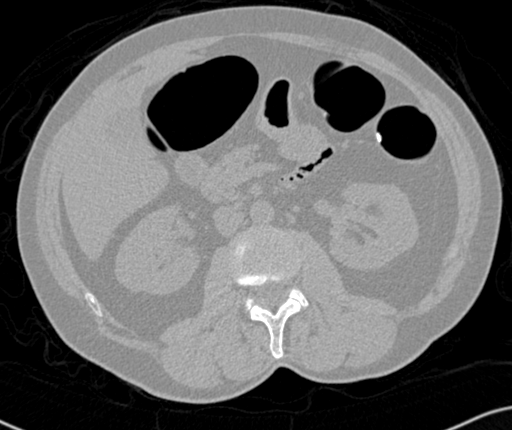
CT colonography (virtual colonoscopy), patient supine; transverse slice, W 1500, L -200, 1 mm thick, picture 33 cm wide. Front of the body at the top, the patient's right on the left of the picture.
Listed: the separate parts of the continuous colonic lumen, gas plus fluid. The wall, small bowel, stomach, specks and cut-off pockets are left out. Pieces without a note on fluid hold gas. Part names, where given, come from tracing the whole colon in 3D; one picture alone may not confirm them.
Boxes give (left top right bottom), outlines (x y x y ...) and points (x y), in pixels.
Height: about 6 cm above the iliac crests. The open lumen of the colon shows in 4 places.
| Part | Side | Place | Width |
| --- | --- | --- | --- |
| colon | on the patient's right | (148 56 257 150) | 4.8 cm |
| colon | on the patient's right | (148 129 164 150) | 0.5 cm |
| colon | on the patient's left | (314 62 384 131) | 3.6 cm |
| colon | on the patient's left | (378 106 435 158) | 3.2 cm |
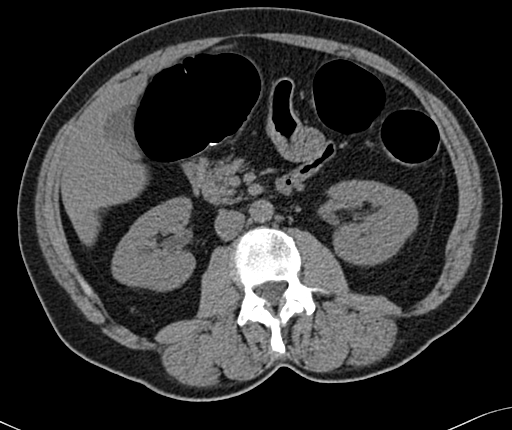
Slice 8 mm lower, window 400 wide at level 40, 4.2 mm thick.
The open lumen of the colon shows in 3 places.
| Part | Side | Place | Width |
| --- | --- | --- | --- |
| colon | on the patient's right | (137 55 259 160) | 5.0 cm |
| colon | on the patient's left | (314 61 383 127) | 3.9 cm |
| colon | on the patient's left | (383 112 437 161) | 3.1 cm |
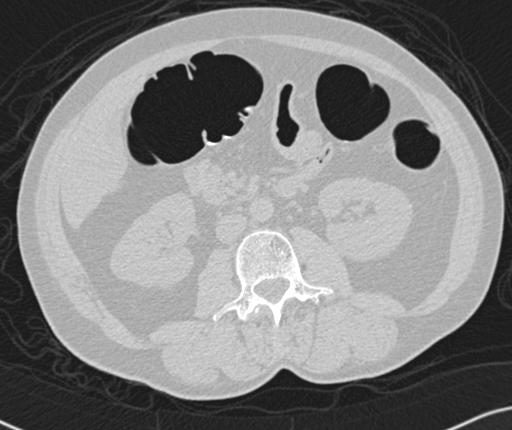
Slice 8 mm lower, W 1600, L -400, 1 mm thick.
Colon lumen: 3 pieces.
| Part | Side | Place | Width | Content |
| --- | --- | --- | --- | --- |
| colon | on the patient's right | (128 52 262 164) | 4.7 cm | gas, with bright residue at its wall |
| colon | on the patient's left | (316 65 388 140) | 3.8 cm | gas |
| colon | on the patient's left | (394 120 438 167) | 2.6 cm | gas |